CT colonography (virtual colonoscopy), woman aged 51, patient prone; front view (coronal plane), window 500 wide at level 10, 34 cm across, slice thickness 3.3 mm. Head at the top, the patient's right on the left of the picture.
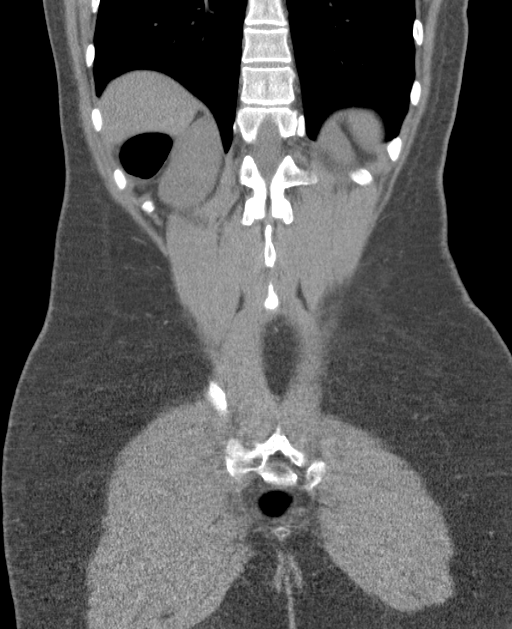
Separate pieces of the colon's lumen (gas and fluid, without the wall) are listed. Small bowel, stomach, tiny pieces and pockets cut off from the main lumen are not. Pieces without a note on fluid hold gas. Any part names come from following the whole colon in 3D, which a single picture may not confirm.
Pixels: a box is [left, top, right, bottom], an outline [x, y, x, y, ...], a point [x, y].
2 separate pieces of colon lumen.
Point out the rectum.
Near the midline, [266, 496, 283, 511], 0.7 cm wide.
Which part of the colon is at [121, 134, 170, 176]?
Hepatic flexure running into the ascending colon, 2.5 cm wide.